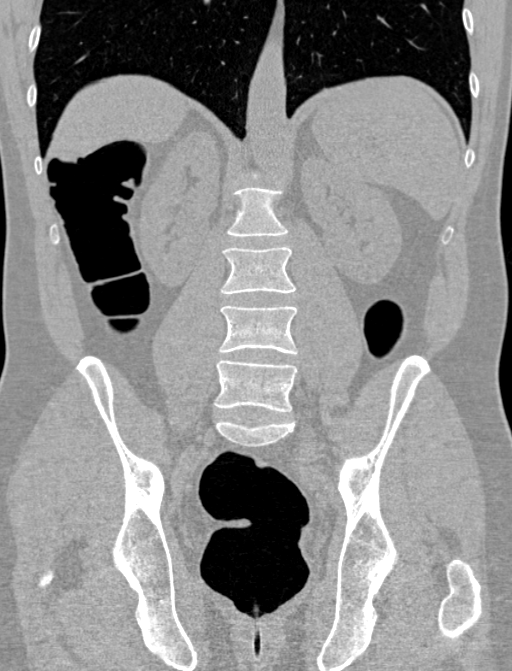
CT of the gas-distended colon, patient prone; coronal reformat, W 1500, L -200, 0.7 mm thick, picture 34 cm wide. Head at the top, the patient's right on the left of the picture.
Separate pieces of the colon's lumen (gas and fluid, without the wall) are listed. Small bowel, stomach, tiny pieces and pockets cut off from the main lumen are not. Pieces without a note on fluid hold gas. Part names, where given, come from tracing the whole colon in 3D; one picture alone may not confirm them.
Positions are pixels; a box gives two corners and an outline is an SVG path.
Colon lumen: 5 pieces.
Right colic (hepatic) flexure running into the ascending colon, on the patient's right, at outline M121 141L133 142L145 158L137 185L134 177L119 183L132 190L130 197L112 196L113 201L126 207L120 217L128 226L140 266L124 274L86 281L65 220L50 193L57 183L49 180L48 165L53 159L76 164L79 158Z: 3.9 cm wide. Ascending colon near the cecum, on the patient's right, at x1=92 y1=273 x2=148 y2=315: 2.4 cm wide. Cecum, on the patient's right, at x1=110 y1=319 x2=137 y2=330: 0.8 cm wide. Rectum near the sigmoid colon, across the midline, at x1=199 y1=452 x2=308 y2=616: 5.2 cm wide. Descending colon, on the patient's left, at x1=364 y1=300 x2=401 y2=356: 2.4 cm wide.